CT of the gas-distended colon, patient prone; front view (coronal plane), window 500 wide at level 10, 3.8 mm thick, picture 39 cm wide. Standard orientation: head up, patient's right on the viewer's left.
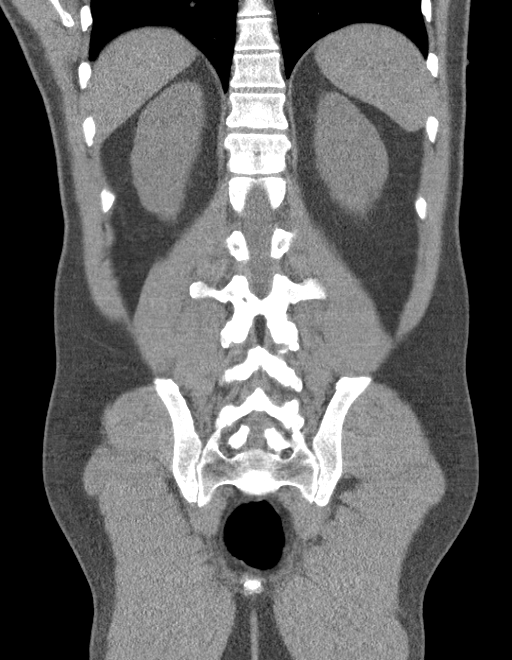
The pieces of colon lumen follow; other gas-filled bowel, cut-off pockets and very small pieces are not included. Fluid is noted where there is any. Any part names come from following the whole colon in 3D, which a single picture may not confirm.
Positions are pixels; a box gives two corners and an outline is an SVG path.
One piece of colon lumen.
Rectum, near the midline, at x1=227 y1=503 x2=281 y2=566: 3.9 cm wide.